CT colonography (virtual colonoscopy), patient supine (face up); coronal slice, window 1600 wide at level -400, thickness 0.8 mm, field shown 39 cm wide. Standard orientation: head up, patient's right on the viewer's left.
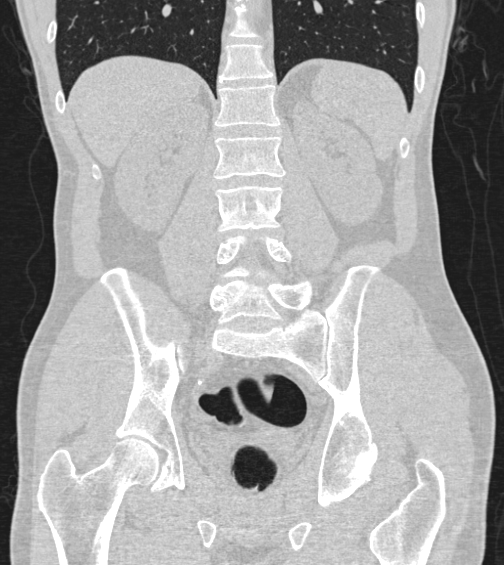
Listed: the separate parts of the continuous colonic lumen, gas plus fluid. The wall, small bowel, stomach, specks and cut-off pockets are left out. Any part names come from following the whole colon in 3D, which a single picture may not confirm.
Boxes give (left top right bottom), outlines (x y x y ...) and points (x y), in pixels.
The open lumen of the colon shows in 3 places.
Sigmoid colon, near the midline, at outline (223 388 229 389 230 398 238 412 238 415 241 417 241 419 236 423 234 423 233 420 227 423 218 420 215 415 207 413 199 402 202 395 217 395): 1.8 cm wide, no fluid. Rectum, near the midline, at (233 447 275 490): 2.6 cm wide, gas only. Rectosigmoid region, near the midline, at outline (273 376 282 376 291 381 302 393 305 414 299 423 291 426 273 424 254 414 245 405 239 393 239 384 244 380 253 381 265 402 269 403 273 396 275 382 267 379): 2.8 cm wide, filled with gas.